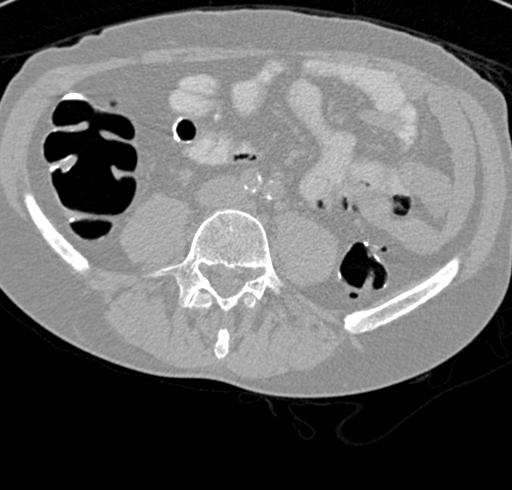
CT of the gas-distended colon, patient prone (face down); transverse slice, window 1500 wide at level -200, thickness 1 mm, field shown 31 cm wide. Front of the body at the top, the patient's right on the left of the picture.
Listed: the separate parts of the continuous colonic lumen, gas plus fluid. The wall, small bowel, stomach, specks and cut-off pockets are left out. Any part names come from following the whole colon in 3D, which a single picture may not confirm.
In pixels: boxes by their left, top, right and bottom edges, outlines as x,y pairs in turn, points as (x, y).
The slice lies about 1 cm below the iliac crests. 4 separate pieces of colon lumen.
| Part | Side | Place | Width | Content |
| --- | --- | --- | --- | --- |
| ascending colon near the cecum | on the patient's right | (l=44, t=101, r=136, b=214) | 3.1 cm | gas, with bright residue at its wall |
| ascending colon | on the patient's right | (l=71, t=221, r=110, b=238) | 1.0 cm | gas-filled, no fluid |
| transverse colon | on the patient's right | (l=177, t=120, r=194, b=139) | 1.0 cm | gas-filled; some tagged residue lies along the wall |
| junction of the sigmoid and descending colon | on the patient's left | outline (356,243,362,244,366,256,383,268,384,274,381,286,377,288,374,287,373,283,376,275,374,272,375,270,371,266,366,271,366,276,360,286,350,284,342,275,341,265,343,260) | 1.6 cm | gas, with bright residue at its wall |